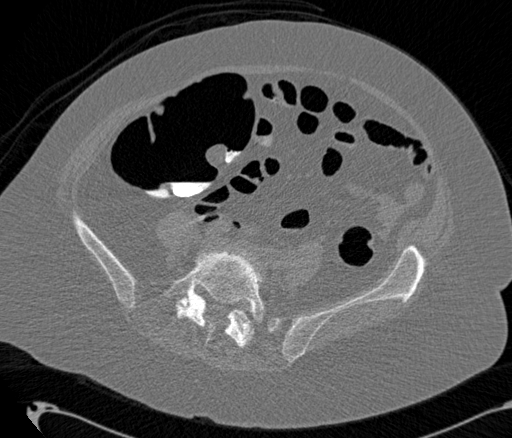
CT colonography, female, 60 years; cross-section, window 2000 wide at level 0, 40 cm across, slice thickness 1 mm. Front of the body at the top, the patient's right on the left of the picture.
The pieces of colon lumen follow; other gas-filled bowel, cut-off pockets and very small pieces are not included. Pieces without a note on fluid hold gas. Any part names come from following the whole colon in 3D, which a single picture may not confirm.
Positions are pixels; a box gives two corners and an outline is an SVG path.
Position: supine (lying on the back), as the fluid layers on the posterior side.
Level: about 2 cm below the iliac crests. Colon lumen: 2 pieces.
Stretch from the ascending colon to the cecum, on the patient's right, at outline M223 73L244 79L246 89L241 97L252 102L253 122L246 144L231 161H226L229 148L222 142L205 150V160L217 172L204 189L179 196L168 187L166 197H158L115 171L112 148L128 125L145 117L152 144L156 134L151 114L161 116L165 110L162 103L168 97Z: 5.0 cm wide, about 10% fluid, tagged (1210 HU), up to 13 mm deep, fluid at x1=226 y1=149 x2=241 y2=162 and x1=145 y1=181 x2=209 y2=197. Sigmoid-descending junction, on the patient's left, at x1=339 y1=227 x2=371 y2=265: 2.1 cm wide.